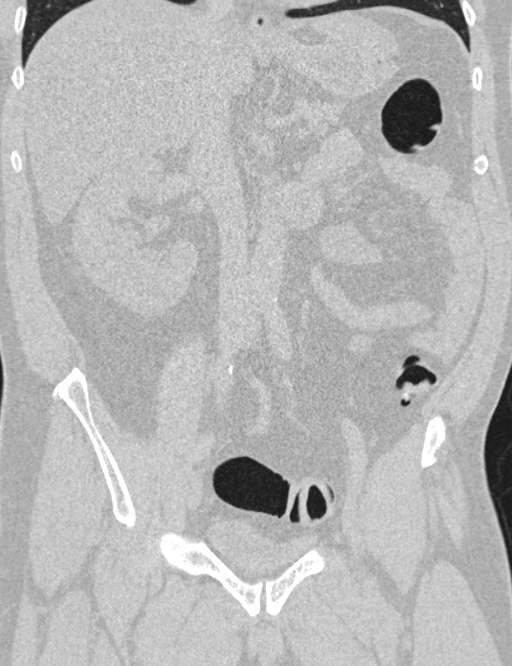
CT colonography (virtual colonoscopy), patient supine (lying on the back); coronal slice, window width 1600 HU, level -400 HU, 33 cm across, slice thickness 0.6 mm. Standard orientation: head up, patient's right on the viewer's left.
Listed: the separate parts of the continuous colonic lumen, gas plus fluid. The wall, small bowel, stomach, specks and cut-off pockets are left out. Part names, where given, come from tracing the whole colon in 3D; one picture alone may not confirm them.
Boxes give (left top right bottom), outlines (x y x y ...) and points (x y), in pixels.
The open lumen of the colon shows in 5 places.
| Part | Side | Place | Width | Content |
| --- | --- | --- | --- | --- |
| sigmoid colon | near the midline | (214 457 288 516) | 3.1 cm | filled with gas |
| sigmoid colon | near the midline | (290 496 298 521) | 0.5 cm | filled with gas |
| sigmoid colon | on the patient's left | (307 486 325 517) | 1.1 cm | no fluid |
| descending colon running into the left colic (splenic) flexure | on the patient's left | (382 79 440 152) | 3.1 cm | gas only |
| junction of the sigmoid and descending colon | on the patient's left | outline (412 356 418 358 411 365 426 369 428 372 433 374 435 380 431 382 427 377 423 378 422 380 416 383 406 380 399 387 397 385 397 381 407 368 404 365 406 359) | 1.1 cm | no fluid |